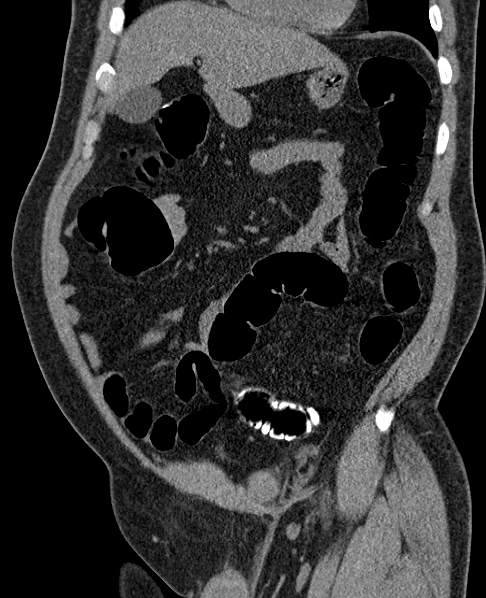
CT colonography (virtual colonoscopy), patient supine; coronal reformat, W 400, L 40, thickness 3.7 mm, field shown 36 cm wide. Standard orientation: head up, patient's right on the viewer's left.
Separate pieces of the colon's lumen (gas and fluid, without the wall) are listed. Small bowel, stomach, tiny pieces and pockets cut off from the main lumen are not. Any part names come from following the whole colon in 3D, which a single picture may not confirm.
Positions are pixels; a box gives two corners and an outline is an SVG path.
Colon lumen: 9 pieces.
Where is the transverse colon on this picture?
On the patient's right, x1=161 y1=96 x2=206 y2=156, 2.5 cm wide, no fluid.
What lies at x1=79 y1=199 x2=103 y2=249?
Cecum, 1.8 cm wide, no fluid.
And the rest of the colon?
Cecum, on the patient's right, x1=104 y1=188 x2=172 y2=272, 4.4 cm wide, gas only.
Sigmoid colon, across the midline, outline M285 253L311 254L338 268L346 284L343 295L334 302L322 303L305 296L307 285L295 295L287 292L281 281L279 290L269 288L279 302L268 320L257 325L248 317L243 321L254 332L248 350L235 358L212 356V329L218 316L226 313V304L235 290L247 275L256 276L254 268L259 262Z, 2.9 cm wide, gas-filled, no fluid.
Sigmoid colon, near the midline, outline M244 393H260L268 395L278 404L284 402L310 409L315 412L317 421L302 436L291 439L273 437L268 431L264 432L241 415L240 399Z, 2.6 cm wide, both gas and fluid.
Descending colon running into the left colic (splenic) flexure, on the patient's left, outline M379 57L406 63L428 90V100L409 104L423 111V126L418 130L421 132L419 150L410 155L415 158L412 162L386 164L382 160L387 142L381 113L397 102L398 94L393 89L381 103L372 105L364 97L359 81L365 63Z, 2.8 cm wide, no fluid.
Descending colon, on the patient's left, x1=361 y1=167 x2=414 y2=238, 2.8 cm wide, gas-filled, no fluid.
Descending colon, on the patient's left, x1=361 y1=317 x2=400 y2=361, 2.4 cm wide, gas only.
Descending colon, on the patient's left, x1=385 y1=265 x2=418 y2=306, 2.2 cm wide, filled with gas.